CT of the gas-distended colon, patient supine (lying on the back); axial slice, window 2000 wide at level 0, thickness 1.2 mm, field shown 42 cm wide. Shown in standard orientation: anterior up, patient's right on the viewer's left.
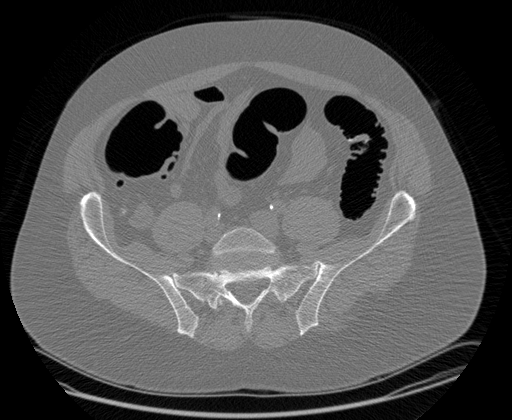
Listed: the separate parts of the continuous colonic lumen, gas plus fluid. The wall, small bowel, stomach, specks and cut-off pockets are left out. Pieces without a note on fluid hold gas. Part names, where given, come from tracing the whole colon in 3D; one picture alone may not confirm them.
Pixels: a box is [left, top, right, bottom], an outline [x, y, x, y, ...], a point [x, y].
Height: about 4 cm below the top of the iliac crests. 3 separate pieces of colon lumen.
| Part | Side | Place | Width | Content |
| --- | --- | --- | --- | --- |
| cecum | on the patient's right | [106, 101, 181, 180] | 4.5 cm | almost all gas |
| sigmoid colon | near the midline | outline [277, 88, 291, 90, 302, 98, 304, 116, 288, 130, 278, 130, 262, 120, 264, 127, 277, 138, 275, 154, 258, 175, 248, 179, 234, 177, 227, 168, 230, 155, 236, 153, 249, 157, 234, 143, 235, 125, 257, 95] | 3.2 cm | gas |
| sigmoid colon near the descending colon | on the patient's left | outline [336, 96, 349, 97, 372, 112, 376, 119, 373, 124, 382, 128, 380, 136, 386, 141, 386, 147, 379, 150, 385, 156, 377, 160, 382, 170, 376, 173, 379, 177, 375, 180, 377, 185, 370, 193, 373, 201, 354, 219, 346, 217, 340, 206, 342, 179, 348, 160, 358, 157, 352, 154, 366, 152, 372, 138, 366, 132, 347, 137, 349, 135, 343, 133, 345, 130, 339, 124, 329, 121, 325, 107] | 2.6 cm | gas |